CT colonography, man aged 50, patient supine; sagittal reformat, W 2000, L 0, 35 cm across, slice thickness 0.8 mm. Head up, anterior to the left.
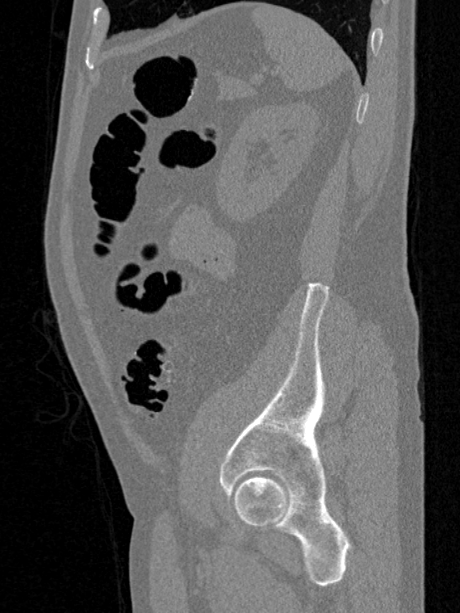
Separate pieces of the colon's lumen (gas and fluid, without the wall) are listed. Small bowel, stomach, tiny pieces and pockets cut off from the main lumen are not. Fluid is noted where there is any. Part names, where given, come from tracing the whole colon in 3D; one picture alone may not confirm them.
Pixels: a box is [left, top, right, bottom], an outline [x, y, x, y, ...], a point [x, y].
The plane lies 9 cm left of the midline. The open lumen of the colon shows in 10 places.
Transverse colon at [90, 113, 144, 221]: 3.2 cm wide. Transverse colon at [95, 244, 108, 254]: 0.6 cm wide. Transverse colon at [99, 222, 112, 242]: 0.7 cm wide. Junction of the sigmoid and descending colon at outline [169, 272, 178, 274, 180, 289, 178, 292, 168, 294, 162, 305, 156, 310, 143, 311, 137, 307, 122, 304, 118, 298, 117, 286, 134, 285, 136, 286, 134, 297, 141, 299, 146, 292, 144, 284, 150, 274, 161, 273, 163, 283, 167, 285, 167, 273]: 1.6 cm wide. Descending colon at [119, 265, 139, 281]: 0.9 cm wide. Sigmoid colon at outline [149, 340, 155, 341, 162, 349, 161, 352, 155, 354, 156, 359, 162, 362, 158, 365, 160, 370, 158, 376, 152, 373, 147, 375, 154, 382, 153, 385, 147, 386, 149, 390, 156, 392, 163, 390, 167, 394, 164, 401, 156, 397, 147, 400, 151, 404, 155, 402, 161, 404, 161, 409, 158, 411, 129, 401, 126, 389, 127, 381, 122, 378, 124, 377, 129, 382, 134, 380, 128, 373, 128, 364, 132, 360, 138, 362, 143, 360, 138, 355, 137, 350]: 1.6 cm wide. Transverse colon at [131, 110, 146, 122]: 0.6 cm wide. Splenic flexure at [134, 56, 195, 116]: 4.1 cm wide. Descending colon at [144, 247, 155, 258]: 0.8 cm wide. Descending colon at [160, 130, 215, 167]: 2.6 cm wide.